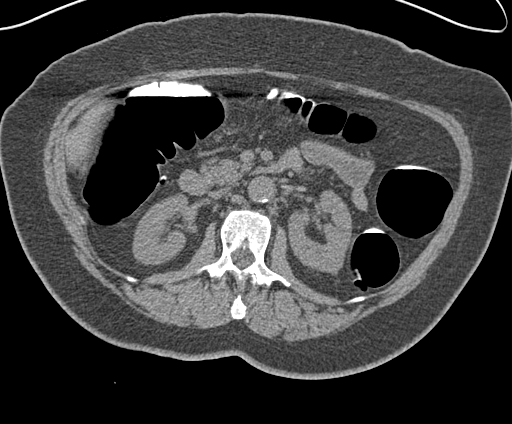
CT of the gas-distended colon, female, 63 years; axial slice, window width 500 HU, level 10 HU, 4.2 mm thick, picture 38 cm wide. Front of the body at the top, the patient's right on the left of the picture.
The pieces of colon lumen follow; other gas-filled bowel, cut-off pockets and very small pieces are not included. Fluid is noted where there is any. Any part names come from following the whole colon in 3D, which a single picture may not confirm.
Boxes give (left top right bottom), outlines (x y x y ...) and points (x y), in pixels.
The fluid lies against the front wall of the bowel, so the patient is prone (lying on the front).
Level: about 8 cm above the iliac crests. Colon lumen: 7 pieces.
1. Transverse colon running into the right colic (hepatic) flexure, on the patient's right: outline (155 82 200 87 220 103 222 118 203 136 199 136 189 119 194 140 187 147 172 140 172 156 146 138 163 159 154 162 156 182 128 214 114 214 90 203 84 190 93 171 100 166 103 151 111 149 106 141 115 123 121 122 118 113 127 106 130 94); 4.5 cm wide; about 10% fluid, tagged (970 HU), up to 13 mm deep, fluid at (130 82 210 98).
2. Right colic (hepatic) flexure, on the patient's right: (93 212 114 222); 0.5 cm wide.
3. Transverse colon, on the patient's left: (286 94 302 108); 0.8 cm wide; part gas, part fluid.
4. Transverse colon, on the patient's left: (310 105 345 132); 1.9 cm wide.
5. Transverse colon, on the patient's left: (344 116 373 140); 1.6 cm wide.
6. Descending colon, on the patient's left: (354 229 397 285); 3.0 cm wide; about 5% fluid, tagged bright, near 570 HU, up to 4 mm deep, fluid at (364 229 382 234).
7. Transverse colon, on the patient's left: (378 165 451 234); 4.7 cm wide; a little fluid, tagged bright, near 480 HU, up to 4 mm deep, fluid at (396 165 424 170).